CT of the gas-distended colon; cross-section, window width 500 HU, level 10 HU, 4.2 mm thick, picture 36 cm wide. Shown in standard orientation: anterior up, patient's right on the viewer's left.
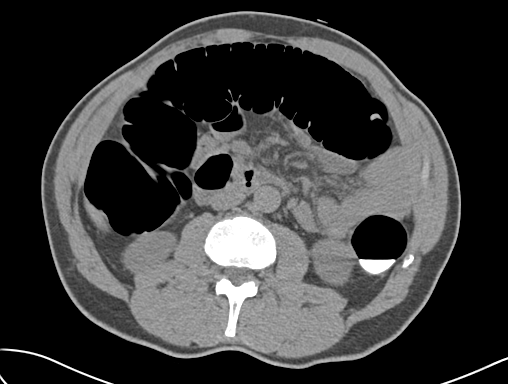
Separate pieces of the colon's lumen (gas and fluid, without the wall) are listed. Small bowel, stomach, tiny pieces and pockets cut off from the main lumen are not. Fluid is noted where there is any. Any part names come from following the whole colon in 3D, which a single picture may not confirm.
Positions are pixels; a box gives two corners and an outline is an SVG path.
Patient supine (lying on the back): fluid settles along the back wall.
Level: about 6 cm above the iliac crests. Colon lumen: 5 pieces.
1. Ascending colon, on the patient's right: outline M107 141L122 147L161 191L164 189L160 181H167L177 195L171 212L152 229L143 227L139 231L138 225H129L125 232L118 231L104 209L87 195L85 184L93 155L99 144Z; 4.0 cm wide.
2. Cecum, on the patient's right: x1=123 y1=98 x2=194 y2=167; 3.8 cm wide.
3. Transverse colon, across the midline: outline M244 43L253 51L259 45L266 51L269 45L282 46V54L290 47L301 57L307 52L338 66L384 109V118L374 111L367 119L388 130L386 146L360 158L326 147L323 137L310 132L311 119L302 127L294 121L297 109L291 117L280 109L283 94L277 105L273 98L271 107L258 111L252 104L243 107V94L235 99L227 87L230 100L222 98L230 109L208 120L203 113L200 119L187 113L184 99L179 106L151 87L153 78L163 84L156 72L167 62L179 72L178 55L202 49L206 59L208 47L228 45L231 53L234 44Z; 4.3 cm wide.
4. Hepatic flexure running into the ascending colon, on the patient's right: x1=175 y1=174 x2=189 y2=196; 0.8 cm wide.
5. Descending colon, on the patient's left: x1=353 y1=217 x2=405 y2=273; 3.4 cm wide; fluid fills about 20%, contrast-tagged, about 620 HU, up to 12 mm deep, fluid at x1=359 y1=257 x2=395 y2=273.